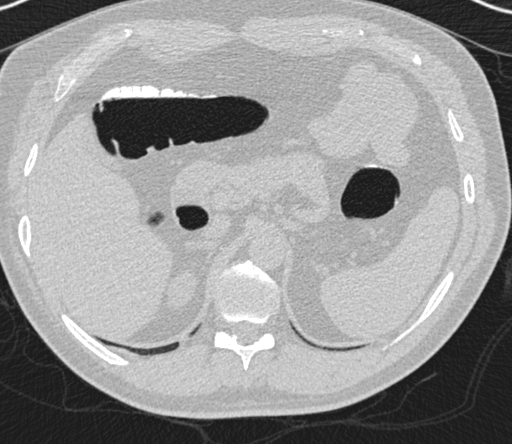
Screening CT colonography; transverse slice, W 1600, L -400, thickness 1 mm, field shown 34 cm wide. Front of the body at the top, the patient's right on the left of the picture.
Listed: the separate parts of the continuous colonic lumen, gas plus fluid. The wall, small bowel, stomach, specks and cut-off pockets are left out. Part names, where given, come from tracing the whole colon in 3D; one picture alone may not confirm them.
Boxes give (left top right bottom), outlines (x y x y ...) and points (x y), in pixels.
Patient prone (face down): fluid settles along the front wall.
The slice lies about 19 cm above the top of the iliac crests. Colon lumen: 2 pieces.
Transverse colon, on the patient's right, at outline (147 86 195 94 199 99 241 97 259 104 267 113 257 127 247 132 180 144 174 144 169 136 167 146 157 149 151 144 144 149 145 154 136 158 122 155 119 142 112 137 112 153 99 139 93 119 96 105 101 113 105 107 103 97 112 89): 4.1 cm wide, fluid fills about 10%, contrast-tagged, about 570 HU, up to 11 mm deep, fluid at (103 86 198 101). Descending colon, on the patient's left, at (341 165 399 217): 3.2 cm wide, gas only.